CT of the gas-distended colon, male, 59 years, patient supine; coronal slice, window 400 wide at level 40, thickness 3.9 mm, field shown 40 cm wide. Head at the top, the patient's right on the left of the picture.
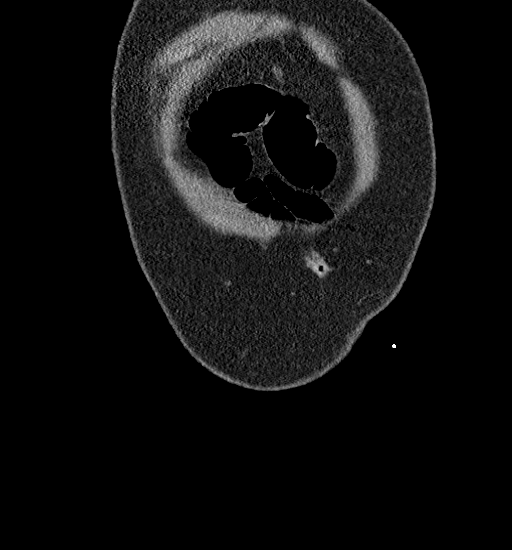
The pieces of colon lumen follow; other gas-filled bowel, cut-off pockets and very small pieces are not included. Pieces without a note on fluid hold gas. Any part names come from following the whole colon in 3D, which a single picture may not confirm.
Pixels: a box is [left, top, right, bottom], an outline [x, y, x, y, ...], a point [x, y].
2 separate pieces of colon lumen.
| Part | Side | Place | Width |
| --- | --- | --- | --- |
| transverse colon | near the midline | outline [248, 85, 263, 86, 279, 99, 251, 128, 229, 133, 231, 138, 244, 138, 238, 144, 246, 147, 250, 166, 239, 181, 225, 184, 218, 180, 206, 158, 193, 148, 190, 137, 196, 134, 190, 122, 200, 112, 200, 105, 210, 103, 212, 94] | 3.3 cm |
| transverse colon | on the patient's left | outline [284, 98, 297, 102, 305, 111, 303, 117, 310, 123, 314, 134, 311, 149, 322, 144, 332, 158, 330, 175, 320, 185, 316, 186, 315, 179, 307, 186, 294, 183, 268, 152, 265, 128] | 3.7 cm |